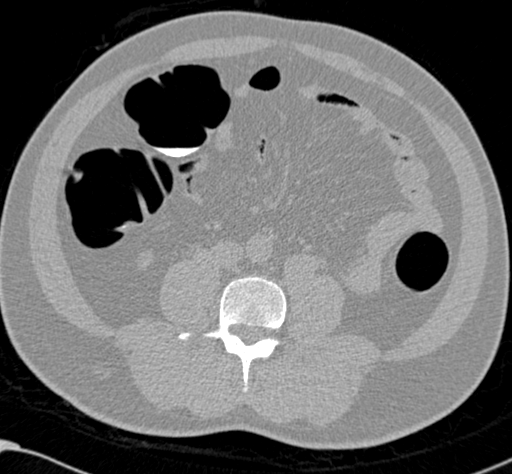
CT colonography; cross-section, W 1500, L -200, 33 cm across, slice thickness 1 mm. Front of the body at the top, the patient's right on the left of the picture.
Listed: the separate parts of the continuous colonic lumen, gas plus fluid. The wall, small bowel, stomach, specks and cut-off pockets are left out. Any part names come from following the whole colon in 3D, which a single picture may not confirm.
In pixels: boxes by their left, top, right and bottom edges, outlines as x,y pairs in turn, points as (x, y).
The fluid lies against the back wall of the bowel, so the patient is supine (face up).
The slice lies about 4 cm above the top of the iliac crests. Colon lumen: 4 pieces.
| Part | Side | Place | Width | Content |
| --- | --- | --- | --- | --- |
| ascending colon near the cecum | on the patient's right | (l=66, t=149, r=162, b=247) | 3.9 cm | gas only |
| transverse colon | on the patient's right | (l=125, t=65, r=229, b=155) | 4.3 cm | fluid fills about 5%, contrast-tagged, about 1450 HU, up to 6 mm deep, fluid at (l=156, t=147, r=197, b=155) |
| cecum near the ascending colon | on the patient's right | (l=153, t=159, r=171, b=191) | 0.7 cm | gas only |
| descending colon | on the patient's left | (l=396, t=232, r=447, b=290) | 3.1 cm | no fluid |